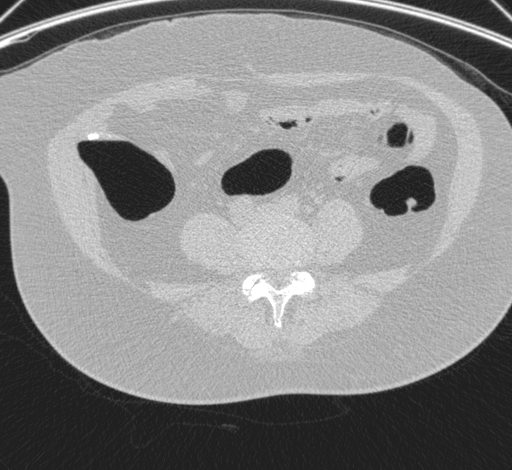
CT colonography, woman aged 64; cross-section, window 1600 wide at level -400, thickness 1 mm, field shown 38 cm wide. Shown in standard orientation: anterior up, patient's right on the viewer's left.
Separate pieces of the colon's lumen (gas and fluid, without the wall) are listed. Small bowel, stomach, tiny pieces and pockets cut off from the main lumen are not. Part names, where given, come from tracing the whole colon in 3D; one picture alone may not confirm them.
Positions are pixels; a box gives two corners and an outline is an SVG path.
The fluid lies against the front wall of the bowel, so the patient is prone.
Level: about 1 cm above the iliac crests. The open lumen of the colon shows in 4 places.
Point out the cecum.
On the patient's right, outline M91 133L115 134L153 157L172 178L174 190L170 200L141 218L122 216L80 155L79 140Z, 4.6 cm wide, about 5% fluid, up to 7 mm deep, fluid at x1=79 y1=133 x2=122 y2=142.
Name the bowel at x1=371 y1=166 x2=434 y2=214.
Descending colon near the sigmoid colon, 2.3 cm wide, gas only.
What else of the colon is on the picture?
Sigmoid colon, near the midline, x1=222 y1=150 x2=290 y2=194, 3.0 cm wide, filled with gas.
Transverse colon, on the patient's left, x1=388 y1=124 x2=406 y2=145, 1.2 cm wide, gas-filled, no fluid.
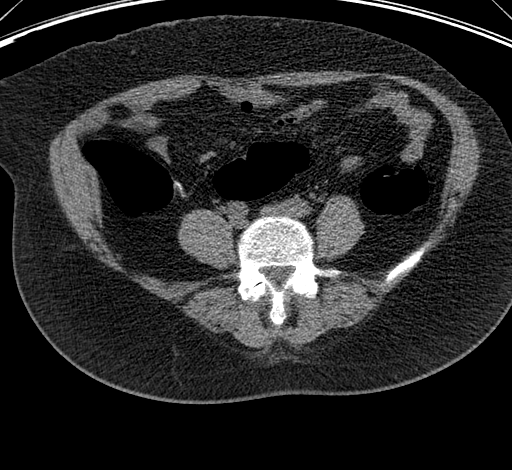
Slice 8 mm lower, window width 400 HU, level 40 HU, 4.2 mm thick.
3 separate pieces of colon lumen.
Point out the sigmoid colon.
Near the midline, outline M260 144H281L288 151L290 145L296 146L303 150L305 163L297 168L291 156V176L282 185L264 194L243 199L237 196L229 198L220 193L215 184L217 174L237 161L247 163L251 148Z, 3.1 cm wide, gas-filled, no fluid.
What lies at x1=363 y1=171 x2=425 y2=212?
Descending colon near the sigmoid colon, 2.5 cm wide, no fluid.
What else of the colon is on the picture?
Cecum, on the patient's right, outline M100 142L121 145L144 156L164 171L170 192L167 201L159 207L137 212L121 206L101 170L88 157V146Z, 3.8 cm wide, no fluid.
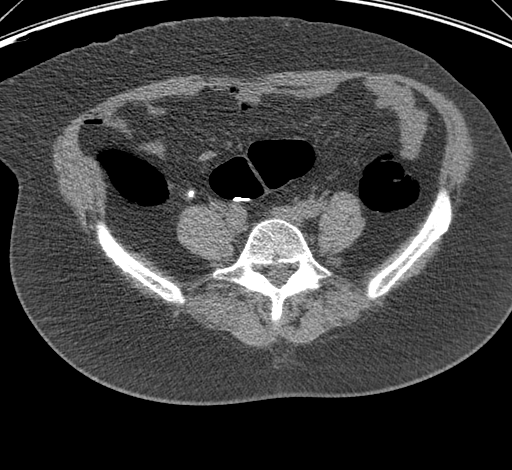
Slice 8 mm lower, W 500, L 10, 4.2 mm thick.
The open lumen of the colon shows in 4 places.
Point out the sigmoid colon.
On the patient's right, x1=210 y1=158 x2=261 y2=197, 2.4 cm wide, gas-filled; some tagged residue lies along the wall; near the midline, x1=249 y1=141 x2=313 y2=187, 2.9 cm wide, filled with gas.
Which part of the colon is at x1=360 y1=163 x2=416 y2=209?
Sigmoid-descending junction, 2.4 cm wide, gas only.
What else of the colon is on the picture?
Cecum, on the patient's right, outline M111 153L131 157L156 172L162 179L166 196L153 203H144L122 191L114 183L112 175L101 158Z, 2.5 cm wide, gas-filled, no fluid.